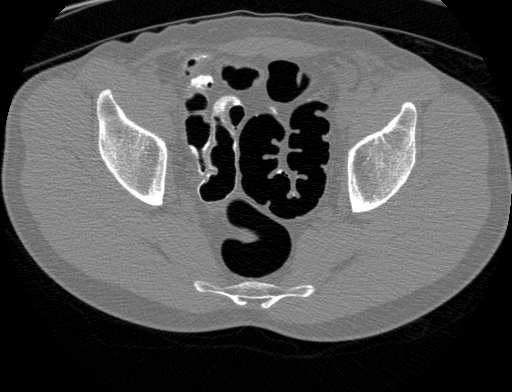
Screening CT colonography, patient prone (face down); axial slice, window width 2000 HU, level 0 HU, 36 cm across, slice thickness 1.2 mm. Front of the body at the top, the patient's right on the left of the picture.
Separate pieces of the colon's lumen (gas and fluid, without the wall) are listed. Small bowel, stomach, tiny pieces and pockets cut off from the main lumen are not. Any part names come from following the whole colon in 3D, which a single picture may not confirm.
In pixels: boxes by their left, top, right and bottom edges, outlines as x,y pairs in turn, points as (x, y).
Level: about 12 cm below the top of the iliac crests. The open lumen of the colon shows in 3 places.
| Part | Side | Place | Width | Content |
| --- | --- | --- | --- | --- |
| upper rectum or lowest sigmoid colon | near the midline | outline (235,201,248,204,287,231,289,252,273,271,260,276,245,276,231,270,224,261,222,247,226,240,248,244,261,239,255,229,230,221,228,207) | 2.4 cm | gas-filled, no fluid |
| sigmoid colon | near the midline | outline (311,102,326,105,323,110,313,111,328,123,327,132,320,135,328,143,327,161,319,165,325,175,323,190,312,208,285,218,272,212,269,199,259,203,244,190,239,163,240,135,246,123,259,115,270,115,282,127,282,138,270,139,278,151,264,153,261,159,276,159,276,166,266,177,272,179,283,172,289,180,285,197,299,199,296,180,309,178,291,169,287,161,289,153,303,151,289,146,290,135,300,132,299,128,291,127,290,119,298,107) | 2.2 cm | gas-filled; some tagged residue lies along the wall |
| sigmoid colon | near the midline | (l=267, t=61, r=308, b=101) | 2.0 cm | no fluid |